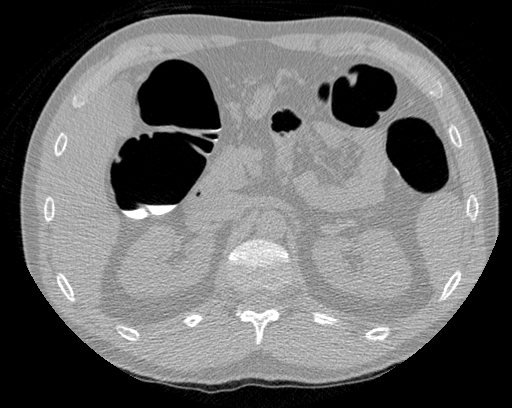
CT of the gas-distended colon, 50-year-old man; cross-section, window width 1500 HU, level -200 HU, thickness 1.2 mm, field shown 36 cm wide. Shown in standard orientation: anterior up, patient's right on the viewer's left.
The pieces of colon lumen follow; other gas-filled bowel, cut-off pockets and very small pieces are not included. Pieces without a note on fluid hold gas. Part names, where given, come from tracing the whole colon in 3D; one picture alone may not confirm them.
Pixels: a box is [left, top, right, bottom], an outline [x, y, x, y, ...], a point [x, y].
The fluid lies against the posterior wall of the bowel, so the patient is supine.
The slice lies about 13 cm above the iliac crests. 5 separate pieces of colon lumen.
Right colic (hepatic) flexure, on the patient's right, at [111, 132, 212, 218]: 5.1 cm wide, 10% of it is fluid, contrast-tagged, about 1450 HU, up to 11 mm deep, fluid at [122, 203, 174, 218]. Transverse colon running into the right colic (hepatic) flexure, on the patient's right, at [138, 60, 220, 128]: 4.4 cm wide. Transverse colon, on the patient's left, at [319, 85, 328, 99]: 0.7 cm wide. Transverse colon, on the patient's left, at [332, 65, 396, 127]: 2.9 cm wide. Descending colon, on the patient's left, at [386, 118, 447, 192]: 3.6 cm wide.